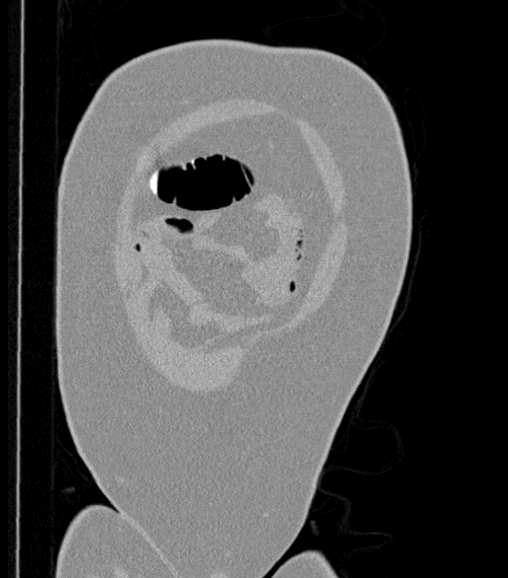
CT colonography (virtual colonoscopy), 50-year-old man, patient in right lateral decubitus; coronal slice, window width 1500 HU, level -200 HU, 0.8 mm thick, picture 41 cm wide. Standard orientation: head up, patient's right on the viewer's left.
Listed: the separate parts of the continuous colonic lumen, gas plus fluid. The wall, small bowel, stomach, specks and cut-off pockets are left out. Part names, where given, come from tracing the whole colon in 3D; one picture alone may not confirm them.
Pixels: a box is [left, top, right, bottom], an outline [x, y, x, y, ...], a point [x, y].
One piece of colon lumen.
Transverse colon, on the patient's right, at [158, 154, 249, 210]: 3.7 cm wide, no fluid.